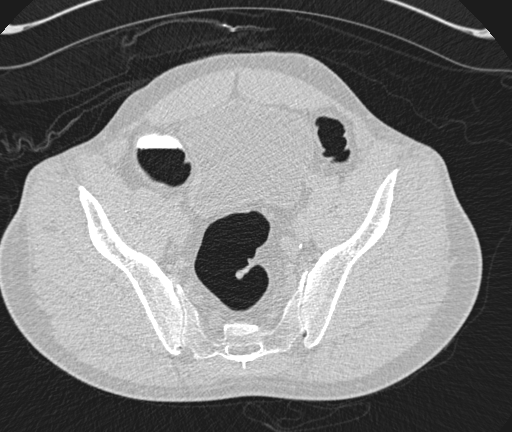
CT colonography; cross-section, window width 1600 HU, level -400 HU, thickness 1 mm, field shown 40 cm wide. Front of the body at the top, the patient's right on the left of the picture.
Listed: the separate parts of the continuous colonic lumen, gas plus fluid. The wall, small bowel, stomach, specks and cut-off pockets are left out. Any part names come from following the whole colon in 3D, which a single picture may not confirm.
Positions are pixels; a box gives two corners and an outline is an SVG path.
The fluid lies against the anterior wall of the bowel, so the patient is prone (face down).
Height: about 9 cm below the iliac crests. Colon lumen: 3 pieces.
Cecum, on the patient's right, at x1=137 y1=134 x2=189 y2=185: 3.3 cm wide, about 30% fluid, tagged (720 HU), up to 13 mm deep, fluid at x1=137 y1=134 x2=181 y2=150. Sigmoid colon near the rectum, near the midline, at x1=195 y1=212 x2=269 y2=309: 3.8 cm wide, no fluid. Sigmoid colon, on the patient's left, at outline M321 117L336 120L341 124L344 131L341 136L345 140L342 150H348V155L344 160L339 161L335 160L336 157L333 155H324L326 148L321 142L318 134L319 125L316 123L317 119Z: 1.9 cm wide, gas-filled, no fluid.